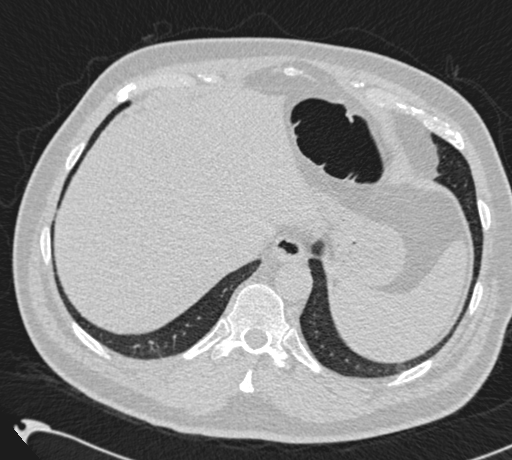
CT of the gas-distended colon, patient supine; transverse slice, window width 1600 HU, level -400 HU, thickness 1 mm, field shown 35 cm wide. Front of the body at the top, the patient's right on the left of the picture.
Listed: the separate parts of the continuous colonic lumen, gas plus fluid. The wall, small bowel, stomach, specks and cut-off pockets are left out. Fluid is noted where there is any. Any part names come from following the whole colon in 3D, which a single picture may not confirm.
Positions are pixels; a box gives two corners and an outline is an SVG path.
Level: about 19 cm above the iliac crests. One piece of colon lumen.
1. Splenic flexure running into the transverse colon, on the patient's left: x1=291 y1=99 x2=381 y2=182; 3.7 cm wide.